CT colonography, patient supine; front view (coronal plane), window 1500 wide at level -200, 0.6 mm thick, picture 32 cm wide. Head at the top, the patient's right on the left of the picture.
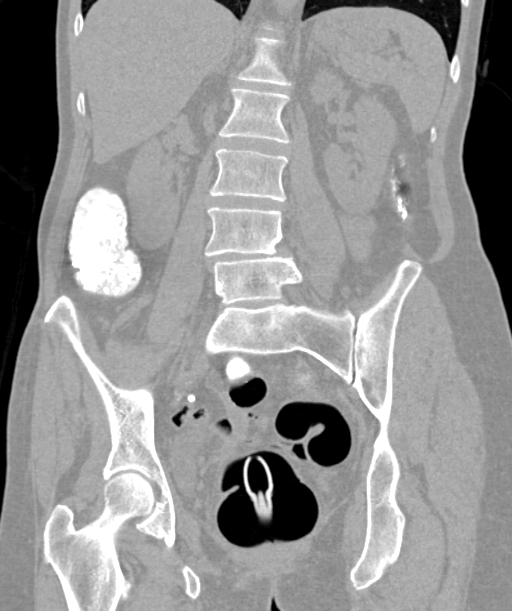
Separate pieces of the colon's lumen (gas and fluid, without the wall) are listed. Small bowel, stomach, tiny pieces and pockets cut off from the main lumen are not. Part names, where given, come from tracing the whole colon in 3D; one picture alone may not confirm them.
Positions are pixels; a box gives two corners and an outline is an SVG path.
5 separate pieces of colon lumen.
| Part | Side | Place | Width | Content |
| --- | --- | --- | --- | --- |
| right colic (hepatic) flexure running into the ascending colon | on the patient's right | x1=72 y1=188 x2=140 y2=295 | 3.4 cm | filled with fluid, contrast-tagged, about 1020 HU |
| rectum | across the midline | outline M258 452H272L289 465L298 481L313 495L317 513L312 528L301 537L265 539L251 546H240L225 537L219 526L221 505L240 488L235 484L223 490V480L227 469L245 458L244 490L257 520L267 525L273 517L274 483L267 461L259 454L252 455Z | 2.7 cm | gas, with bright residue at its wall |
| sigmoid colon | near the midline | x1=226 y1=358 x2=250 y2=378 | 1.1 cm | fluid-filled, almost no gas, tagged bright, near 1290 HU |
| sigmoid colon | near the midline | x1=230 y1=378 x2=265 y2=406 | 1.3 cm | filled with gas |
| sigmoid colon near the rectum | on the patient's left | outline M289 403H317L333 407L344 420L349 432L350 444L345 457L327 466L312 458L308 449L309 442L325 430L322 422L310 424L304 435L297 439L282 435L277 430L276 420L279 412Z | 2.1 cm | filled with gas |